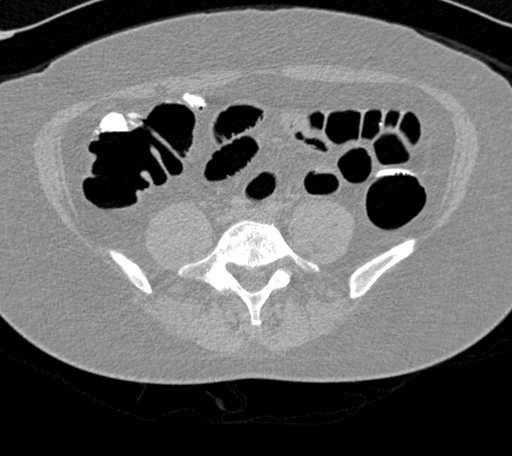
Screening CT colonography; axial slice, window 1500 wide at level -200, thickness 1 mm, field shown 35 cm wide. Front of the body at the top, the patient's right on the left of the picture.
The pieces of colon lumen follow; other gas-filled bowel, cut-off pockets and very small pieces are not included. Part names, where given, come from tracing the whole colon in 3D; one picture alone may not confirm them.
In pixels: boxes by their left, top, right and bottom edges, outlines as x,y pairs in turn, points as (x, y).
Patient prone (lying on the front): fluid settles along the front wall.
Level: about 1 cm below the top of the iliac crests. Colon lumen: 8 pieces.
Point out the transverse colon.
On the patient's left, (l=310, t=112, r=323, b=128), 0.8 cm wide, gas-filled, no fluid; on the patient's left, (l=326, t=111, r=359, b=142), 1.9 cm wide, gas-filled, no fluid; on the patient's left, (l=362, t=111, r=380, b=138), 1.0 cm wide, no fluid; on the patient's left, (l=386, t=111, r=398, b=125), 0.7 cm wide, no fluid; on the patient's left, (l=401, t=113, r=419, b=142), 1.1 cm wide, no fluid.
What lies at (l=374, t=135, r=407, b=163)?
Sigmoid-descending junction, 1.8 cm wide, gas only.
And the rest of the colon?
Ascending colon near the cecum, on the patient's right, outline (185,95,191,97,191,106,185,107,194,121,191,142,182,150,183,156,149,125,145,128,179,161,180,172,172,174,159,150,150,143,149,152,165,175,162,183,156,184,150,172,142,169,139,176,148,184,134,191,134,202,103,207,87,198,83,184,97,176,93,165,98,157,89,147,100,139,97,131,102,119,118,113,134,121,136,114,135,122,143,128,143,120,157,106,168,100,178,105), 3.6 cm wide, fluid fills about 10%, tagged bright, near 1040 HU, up to 14 mm deep, fluid at (l=179, t=95, r=191, b=106) and (l=97, t=113, r=138, b=133).
Sigmoid-descending junction, on the patient's left, (l=367, t=170, r=425, b=228), 3.5 cm wide, fluid fills about 5%, tagged (730 HU), up to 6 mm deep, fluid at (l=378, t=170, r=410, b=178).